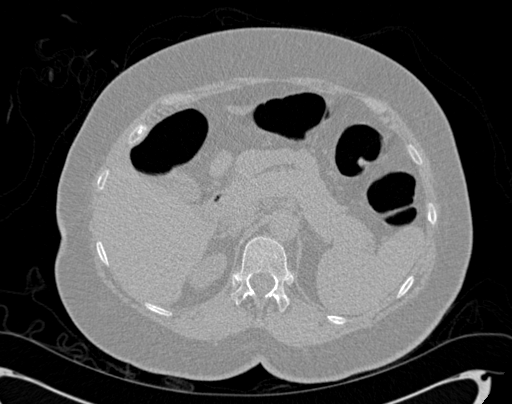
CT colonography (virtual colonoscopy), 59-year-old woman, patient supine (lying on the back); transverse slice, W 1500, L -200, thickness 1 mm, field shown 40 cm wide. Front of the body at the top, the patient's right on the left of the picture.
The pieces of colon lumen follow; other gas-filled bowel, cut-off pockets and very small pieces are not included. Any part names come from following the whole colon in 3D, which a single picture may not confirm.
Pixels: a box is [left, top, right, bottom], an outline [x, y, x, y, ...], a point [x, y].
Level: about 16 cm above the iliac crests. The open lumen of the colon shows in 5 places.
1. Right colic (hepatic) flexure, on the patient's right: outline [188, 109, 199, 112, 207, 124, 204, 139, 192, 157, 163, 172, 146, 172, 136, 168, 131, 159, 131, 150, 157, 124]; 3.6 cm wide; filled with gas.
2. Transverse colon, near the midline: [254, 93, 324, 138]; 3.1 cm wide; filled with gas.
3. Left colic (splenic) flexure running into the transverse colon, on the patient's left: [336, 125, 379, 175]; 2.5 cm wide; filled with gas.
4. Left colic (splenic) flexure, on the patient's left: [367, 172, 414, 211]; 2.7 cm wide; gas only.
5. Left colic (splenic) flexure, on the patient's left: outline [411, 208, 414, 208, 415, 215, 410, 221, 401, 224, 389, 223, 386, 221, 386, 219, 389, 217, 393, 217, 396, 214]; 0.9 cm wide; filled with gas.